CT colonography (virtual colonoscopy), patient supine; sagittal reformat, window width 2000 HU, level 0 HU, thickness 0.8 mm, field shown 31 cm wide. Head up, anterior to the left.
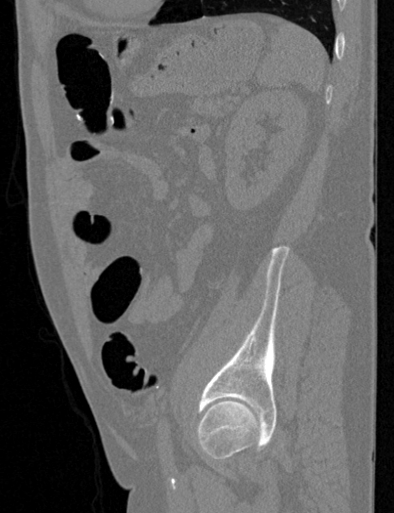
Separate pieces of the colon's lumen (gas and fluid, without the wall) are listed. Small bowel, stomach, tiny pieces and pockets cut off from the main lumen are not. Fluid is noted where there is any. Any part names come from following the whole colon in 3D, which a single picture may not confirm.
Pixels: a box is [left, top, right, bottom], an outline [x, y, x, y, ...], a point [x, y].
The plane lies 7 cm left of the midline. The open lumen of the colon shows in 4 places.
1. Transverse colon: [57, 34, 110, 131]; 3.5 cm wide; gas-filled; some tagged residue lies along the wall.
2. Sigmoid colon: [91, 257, 140, 322]; 3.0 cm wide.
3. Sigmoid colon: outline [116, 333, 123, 335, 133, 348, 133, 354, 127, 354, 124, 358, 126, 362, 134, 362, 136, 365, 132, 369, 131, 374, 135, 377, 141, 369, 143, 370, 141, 387, 135, 390, 118, 387, 113, 384, 104, 367, 102, 358, 103, 346, 106, 342, 111, 341, 113, 339, 111, 336]; 1.9 cm wide.
4. Transverse colon: [113, 110, 124, 128]; 0.7 cm wide.